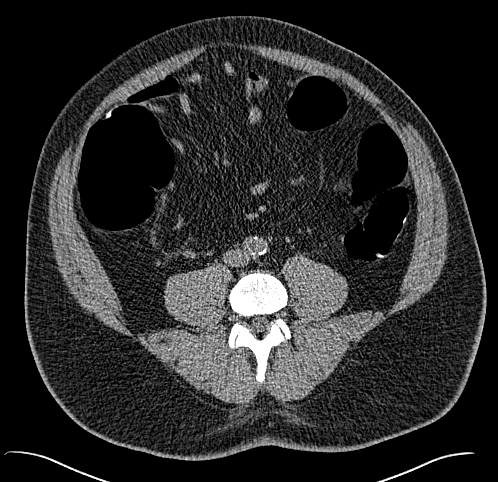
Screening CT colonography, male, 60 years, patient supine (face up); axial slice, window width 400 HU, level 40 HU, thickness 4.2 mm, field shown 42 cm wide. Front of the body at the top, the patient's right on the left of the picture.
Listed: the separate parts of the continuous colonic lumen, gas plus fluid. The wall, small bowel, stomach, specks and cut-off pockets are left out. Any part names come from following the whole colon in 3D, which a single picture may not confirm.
Pixels: a box is [left, top, right, bottom], an outline [x, y, x, y, ...], a point [x, y].
The slice lies at the iliac crests. The open lumen of the colon shows in 4 places.
Ascending colon near the cecum, on the patient's right, at [79, 106, 172, 228]: 6.2 cm wide, gas, with bright residue at its wall. Sigmoid colon, on the patient's left, at [288, 79, 344, 127]: 3.8 cm wide, gas-filled, no fluid. Descending colon near the sigmoid colon, on the patient's left, at outline [396, 195, 403, 195, 407, 205, 399, 229, 395, 236, 390, 238, 389, 247, 385, 251, 372, 248, 370, 250, 373, 255, 365, 255, 358, 250, 354, 251, 355, 254, 348, 246, 347, 237, 358, 226, 360, 226, 360, 232, 365, 233, 367, 231, 365, 221, 374, 217, 371, 213, 372, 208]: 2.4 cm wide, gas-filled, no fluid. Sigmoid colon, on the patient's left, at [354, 129, 406, 193]: 3.8 cm wide, no fluid.